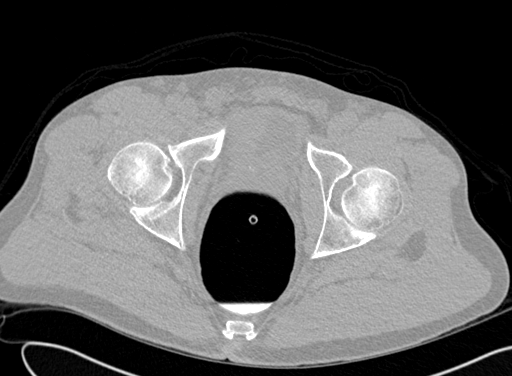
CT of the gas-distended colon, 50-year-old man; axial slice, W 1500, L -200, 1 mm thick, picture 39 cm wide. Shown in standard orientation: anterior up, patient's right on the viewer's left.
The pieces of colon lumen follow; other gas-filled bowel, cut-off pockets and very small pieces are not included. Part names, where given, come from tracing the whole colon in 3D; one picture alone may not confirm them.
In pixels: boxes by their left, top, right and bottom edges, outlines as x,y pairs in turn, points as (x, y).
Patient supine: fluid settles along the back wall.
The slice lies about 14 cm below the top of the iliac crests. The open lumen of the colon shows in one place.
1. Rectum, across the midline: (l=200, t=193, r=294, b=313); 7.1 cm wide; 5% of it is fluid, contrast-tagged, about 810 HU, up to 10 mm deep, fluid at (l=218, t=301, r=272, b=313).